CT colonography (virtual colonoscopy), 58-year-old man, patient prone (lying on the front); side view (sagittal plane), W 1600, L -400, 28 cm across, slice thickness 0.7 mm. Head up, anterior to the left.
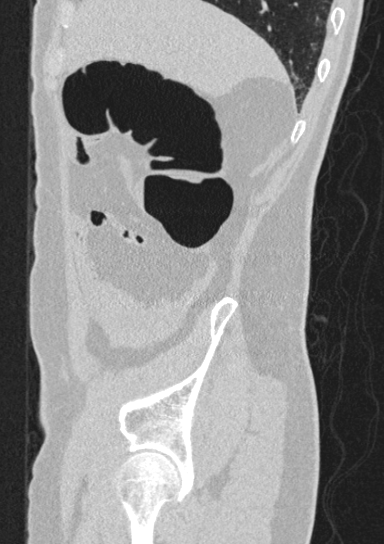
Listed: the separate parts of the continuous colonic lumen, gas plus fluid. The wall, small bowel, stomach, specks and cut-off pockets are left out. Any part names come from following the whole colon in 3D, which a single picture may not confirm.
Boxes give (left top right bottom), outlines (x y x y ...) and points (x y), in pixels.
The plane lies 10 cm right of the midline. Colon lumen: 2 pieces.
1. Hepatic flexure running into the upper cecum or lowest ascending colon: outline (100 61 143 66 163 80 186 86 207 102 220 132 220 167 214 172 153 168 152 161 168 162 174 157 149 152 158 139 153 137 144 143 135 140 131 128 121 131 113 122 108 108 104 112 107 129 100 133 86 134 72 126 63 103 65 81 79 69 85 74 88 65); 4.5 cm wide; filled with gas.
2. Cecum: (145 176 232 247); 4.4 cm wide; gas only.